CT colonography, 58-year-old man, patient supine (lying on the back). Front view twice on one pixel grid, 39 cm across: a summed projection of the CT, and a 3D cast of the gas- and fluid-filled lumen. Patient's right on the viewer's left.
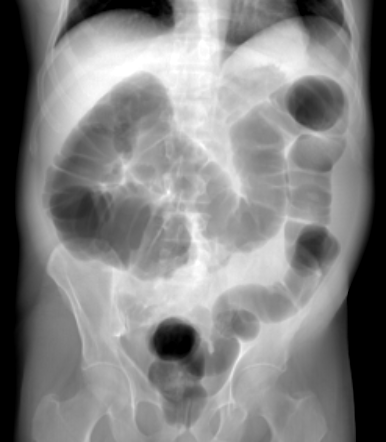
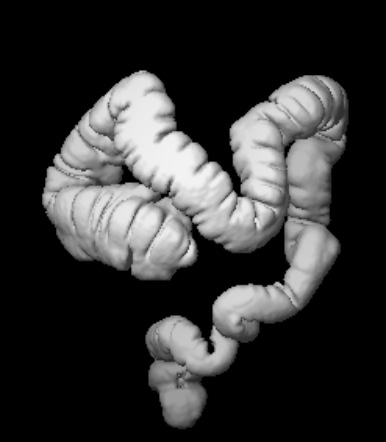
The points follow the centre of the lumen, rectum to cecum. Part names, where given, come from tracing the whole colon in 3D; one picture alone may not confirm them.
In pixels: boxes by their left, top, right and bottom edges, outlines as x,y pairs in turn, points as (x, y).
Rectum: (189, 418), (184, 382), (180, 344), (172, 340).
Rectosigmoid region: (172, 340), (167, 338), (181, 336).
Sigmoid colon: (181, 336), (204, 362), (224, 340), (245, 325), (226, 314), (255, 301), (285, 304), (306, 274), (313, 255).
Sigmoid-descending junction: (313, 255), (316, 246), (304, 249), (305, 232).
Descending colon: (305, 232), (312, 203), (306, 172), (314, 153), (327, 127), (322, 106).
Splenic flexure: (322, 106), (316, 103), (297, 105), (285, 119).
Transverse colon: (285, 119), (255, 134), (263, 169), (266, 206), (241, 229), (213, 206), (189, 178), (157, 157), (149, 121), (145, 105).
Right colic (hepatic) flexure: (145, 105), (120, 111), (109, 129).
Ascending colon: (109, 129), (90, 158), (74, 190), (79, 222), (87, 225).
Cecum-ascending junction: (87, 225), (120, 225).
Cecum: (120, 225), (154, 235), (161, 242).
Length along the centre, lowest rectum to cecum: 152 cm. It holds 2,660 mL of gas and 90 mL of fluid. Most fluid lies in the descending colon (60 mL). The lumen is widest in the cecum-ascending junction (5.6 cm). Above the iliac crests, the splenic flexure rises 13 cm and the hepatic flexure 12 cm.